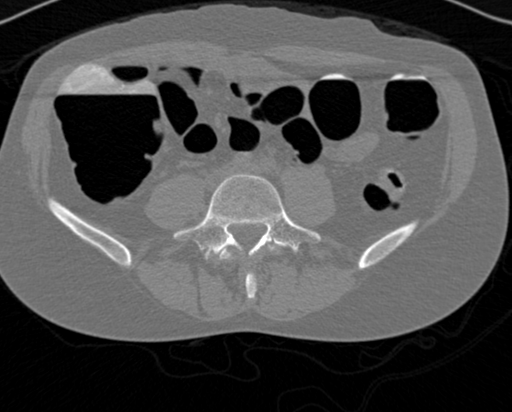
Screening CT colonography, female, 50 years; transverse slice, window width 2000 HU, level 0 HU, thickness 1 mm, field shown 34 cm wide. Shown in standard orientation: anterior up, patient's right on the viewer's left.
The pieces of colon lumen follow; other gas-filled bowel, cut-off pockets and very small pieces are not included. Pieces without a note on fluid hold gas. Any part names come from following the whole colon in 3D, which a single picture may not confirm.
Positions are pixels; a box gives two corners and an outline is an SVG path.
The fluid lies against the anterior wall of the bowel, so the patient is prone (lying on the front).
Level: about 1 cm below the top of the iliac crests. 4 separate pieces of colon lumen.
Ascending colon near the cecum, on the patient's right, at x1=55 y1=65 x2=160 y2=202: 5.8 cm wide, 20% of it is fluid, contrast-tagged, about 350 HU, up to 21 mm deep, fluid at x1=56 y1=65 x2=155 y2=96. Transverse colon, on the patient's left, at x1=309 y1=74 x2=360 y2=139: 3.2 cm wide, about 5% fluid, contrast-tagged, about 700 HU, up to 5 mm deep, fluid at x1=323 y1=74 x2=346 y2=80. Descending colon, on the patient's left, at x1=364 y1=185 x2=389 y2=209: 1.3 cm wide. Transverse colon, on the patient's left, at x1=385 y1=74 x2=437 y2=131: 3.3 cm wide, 5% of it is fluid, tagged bright, near 500 HU, up to 5 mm deep, fluid at x1=392 y1=74 x2=425 y2=81.